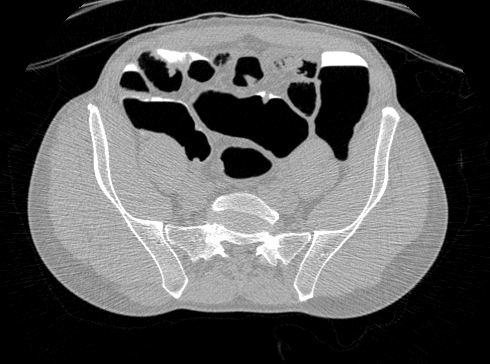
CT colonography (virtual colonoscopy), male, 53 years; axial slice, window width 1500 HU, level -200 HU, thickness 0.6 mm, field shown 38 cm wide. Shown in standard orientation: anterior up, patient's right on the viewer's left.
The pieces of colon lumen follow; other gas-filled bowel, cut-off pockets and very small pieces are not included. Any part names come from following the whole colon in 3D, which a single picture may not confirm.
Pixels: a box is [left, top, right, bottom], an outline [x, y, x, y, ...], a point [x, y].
Patient prone: fluid settles along the anterior wall.
The slice lies about 6 cm below the iliac crests. Colon lumen: 3 pieces.
Colon, across the midline, at outline [209, 91, 237, 99, 259, 92, 276, 95, 306, 121, 306, 137, 280, 157, 250, 138, 210, 129, 194, 107, 199, 97]: 3.9 cm wide, a little fluid, tagged (530 HU), fluid at [255, 92, 277, 102]. Colon, near the midline, at [221, 148, 270, 177]: 2.3 cm wide, gas only. Colon, on the patient's left, at [315, 51, 368, 159]: 3.7 cm wide, about 15% fluid, tagged bright, near 940 HU, up to 14 mm deep, fluid at [322, 51, 367, 68].